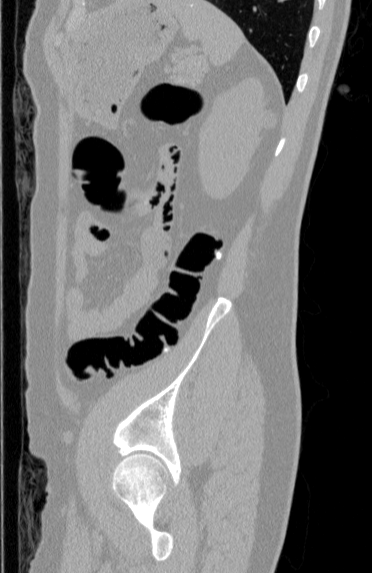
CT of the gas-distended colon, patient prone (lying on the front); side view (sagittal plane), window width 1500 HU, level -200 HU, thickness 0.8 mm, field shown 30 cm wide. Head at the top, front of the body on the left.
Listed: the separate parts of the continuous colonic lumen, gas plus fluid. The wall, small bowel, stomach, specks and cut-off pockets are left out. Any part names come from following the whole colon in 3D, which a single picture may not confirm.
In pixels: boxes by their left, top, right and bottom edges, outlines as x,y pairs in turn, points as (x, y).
The plane lies 8 cm left of the midline. 5 separate pieces of colon lumen.
| Part | Place | Width | Content |
| --- | --- | --- | --- |
| sigmoid colon near the descending colon | outline (149,310,176,330,174,343,168,343,165,335,160,333,157,335,162,342,160,352,141,363,126,365,120,358,118,366,114,366,105,354,103,362,111,375,107,376,103,367,96,368,90,363,82,370,88,376,79,377,75,374,67,362,68,352,75,343,92,338,122,337,133,347,133,336,139,341,144,339,136,327) | 2.0 cm | gas-filled, no fluid |
| transverse colon | (l=73, t=138, r=124, b=210) | 2.9 cm | filled with gas |
| splenic flexure | (l=141, t=84, r=201, b=123) | 2.9 cm | no fluid |
| sigmoid-descending junction | outline (172,272,198,278,197,281,199,284,188,313,183,318,177,318,175,321,170,320,152,307,165,293,175,296,179,295,169,285) | 1.9 cm | gas-filled, no fluid |
| descending colon | outline (197,234,209,236,216,242,220,241,221,245,213,250,213,257,200,271,192,271,177,266,176,264,181,253,190,240) | 2.2 cm | no fluid |